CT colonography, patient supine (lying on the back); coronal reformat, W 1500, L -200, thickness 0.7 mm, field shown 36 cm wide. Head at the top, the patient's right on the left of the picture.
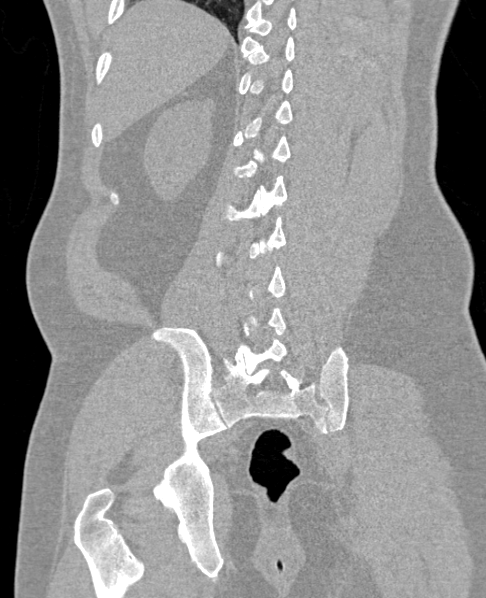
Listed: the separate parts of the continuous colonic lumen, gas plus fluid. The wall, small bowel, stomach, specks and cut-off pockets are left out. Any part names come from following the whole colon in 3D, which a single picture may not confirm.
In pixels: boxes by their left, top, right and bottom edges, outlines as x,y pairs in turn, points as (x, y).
One piece of colon lumen.
1. Rectum: outline (270,430,277,430,287,438,290,444,280,453,298,469,298,473,286,484,275,501,268,495,268,488,254,481,250,473,256,442,265,431); 2.7 cm wide; no fluid.